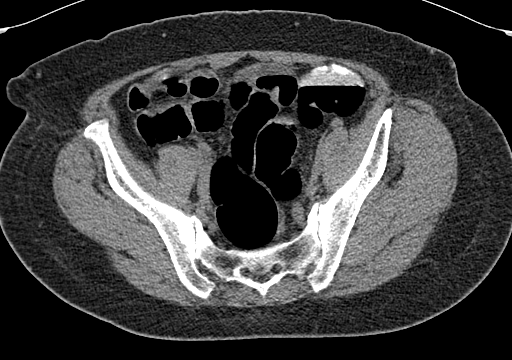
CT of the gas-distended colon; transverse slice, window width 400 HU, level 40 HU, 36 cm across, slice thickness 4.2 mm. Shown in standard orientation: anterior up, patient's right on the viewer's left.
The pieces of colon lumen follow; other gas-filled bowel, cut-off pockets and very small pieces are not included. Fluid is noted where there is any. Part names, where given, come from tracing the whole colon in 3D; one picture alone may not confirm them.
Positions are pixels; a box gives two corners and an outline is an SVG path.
The fluid lies against the anterior wall of the bowel, so the patient is prone.
The slice lies about 6 cm below the top of the iliac crests. The open lumen of the colon shows in 4 places.
1. Rectum near the sigmoid colon, near the midline: x1=211 y1=161 x2=276 y2=245; 3.8 cm wide.
2. Sigmoid colon, near the midline: x1=256 y1=125 x2=297 y2=197; 2.4 cm wide.
3. Junction of the sigmoid and descending colon, on the patient's left: x1=299 y1=62 x2=365 y2=112; 2.6 cm wide; about 55% fluid, near 160 HU, up to 19 mm deep, fluid at x1=299 y1=62 x2=365 y2=88.
4. Sigmoid colon, on the patient's left: x1=302 y1=106 x2=318 y2=123; 1.0 cm wide.